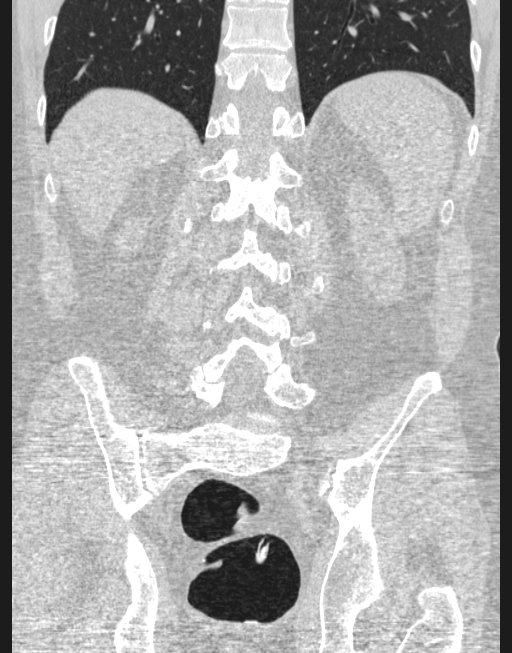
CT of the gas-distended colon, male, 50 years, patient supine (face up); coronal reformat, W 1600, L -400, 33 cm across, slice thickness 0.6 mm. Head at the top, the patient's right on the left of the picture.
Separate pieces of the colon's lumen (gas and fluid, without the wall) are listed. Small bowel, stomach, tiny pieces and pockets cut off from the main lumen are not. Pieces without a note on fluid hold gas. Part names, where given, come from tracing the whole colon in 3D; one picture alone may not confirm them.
Positions are pixels; a box gives two corners and an outline is an SVG path.
The open lumen of the colon shows in 2 places.
1. Upper rectum or lowest sigmoid colon: outline M212 479L231 484L249 494L255 499L257 510L251 512L248 503L242 501L236 509V520L229 535L216 540H195L185 531L181 514L189 494L200 484Z; 3.3 cm wide.
2. Rectum, near the midline: x1=188 y1=534 x2=299 y2=621; 3.9 cm wide; gas, with bright residue at its wall.